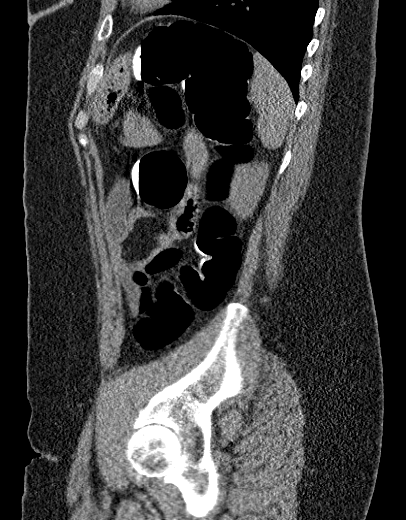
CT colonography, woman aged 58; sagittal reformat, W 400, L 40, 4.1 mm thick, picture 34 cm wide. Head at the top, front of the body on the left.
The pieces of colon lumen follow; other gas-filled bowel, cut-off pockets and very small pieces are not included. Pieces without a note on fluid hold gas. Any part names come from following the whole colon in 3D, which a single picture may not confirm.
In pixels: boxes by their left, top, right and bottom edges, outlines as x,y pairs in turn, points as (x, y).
Position: prone (face down), as the fluid layers on the front side.
The plane lies 7 cm left of the midline. 7 separate pieces of colon lumen.
1. Colonic loop: (l=132, t=152, r=186, b=207); 4.2 cm wide; fluid fills about 10%, tagged bright, near 910 HU, up to 7 mm deep, fluid at (l=132, t=160, r=140, b=194).
2. Colonic loop: outline (179,21,219,30,243,44,250,53,251,73,244,80,243,93,248,111,242,118,250,125,246,142,222,142,199,128,196,113,186,100,190,72,173,81,155,75,153,78,159,84,136,78,137,49,156,28,169,28); 4.8 cm wide; a little fluid, tagged (740 HU), up to 8 mm deep, fluid at (l=134, t=45, r=143, b=80).
3. Colonic loop: outline (163,288,167,288,181,299,190,310,190,317,183,329,171,340,158,346,149,347,137,337,135,329,143,320,155,319,151,310,161,300,159,295); 2.8 cm wide.
4. Colonic loop: outline (159,88,165,88,175,95,177,99,177,105,175,106,175,109,178,112,177,116,180,121,178,123,171,124,173,122,170,118,165,118,161,113,161,109,156,105,153,93,155,90); 1.6 cm wide.
5. Colonic loop: outline (216,210,228,215,234,225,230,233,213,236,211,239,223,241,236,238,240,243,239,263,218,301,211,308,201,308,188,291,183,276,184,271,189,269,195,272,199,281,203,282,207,278,204,265,214,256,201,249,197,242,206,214); 2.3 cm wide; gas, with bright residue at its wall.
6. Colonic loop: (l=213, t=165, r=225, b=194); 1.0 cm wide.
7. Colonic loop: (l=220, t=146, r=250, b=158); 1.0 cm wide.